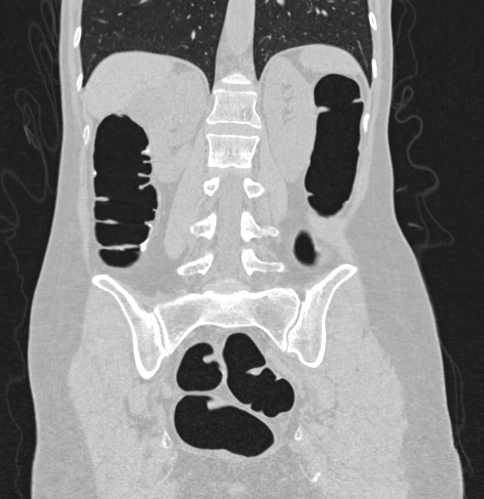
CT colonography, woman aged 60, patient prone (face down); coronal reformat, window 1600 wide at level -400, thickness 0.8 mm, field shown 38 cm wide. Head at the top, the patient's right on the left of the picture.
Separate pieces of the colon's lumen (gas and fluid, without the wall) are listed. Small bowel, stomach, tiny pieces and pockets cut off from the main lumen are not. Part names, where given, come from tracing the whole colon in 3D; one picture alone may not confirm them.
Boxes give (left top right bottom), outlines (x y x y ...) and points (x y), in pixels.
Colon lumen: 7 pieces.
Stretch from the right colic (hepatic) flexure to the cecum-ascending junction, on the patient's right, at (94 115 156 245): 3.7 cm wide, gas-filled; some tagged residue lies along the wall. Cecum-ascending junction, on the patient's right, at (100 248 138 265): 1.2 cm wide, gas-filled, no fluid. Rectum, near the midline, at (175 396 272 456): 3.3 cm wide, filled with gas. Sigmoid colon, on the patient's right, at (177 343 221 389): 2.4 cm wide, gas-filled, no fluid. Sigmoid colon, near the midline, at outline (237 333 246 335 264 360 264 364 249 368 245 373 257 376 266 368 274 375 275 381 284 379 293 392 289 409 269 416 262 409 254 410 251 402 243 403 234 395 227 382 228 369 223 351 228 337): 2.6 cm wide, no fluid. Descending colon, on the patient's left, at (295 234 314 263): 1.4 cm wide, gas-filled, no fluid. Descending colon running into the splenic flexure, on the patient's left, at (305 74 362 215): 3.6 cm wide, gas only.